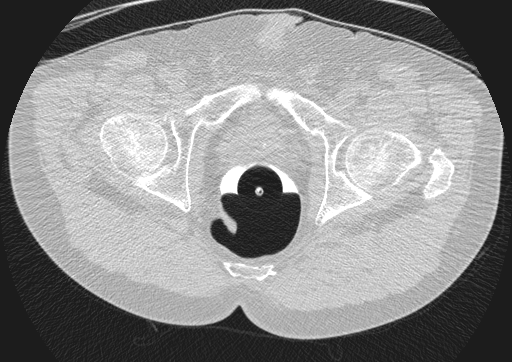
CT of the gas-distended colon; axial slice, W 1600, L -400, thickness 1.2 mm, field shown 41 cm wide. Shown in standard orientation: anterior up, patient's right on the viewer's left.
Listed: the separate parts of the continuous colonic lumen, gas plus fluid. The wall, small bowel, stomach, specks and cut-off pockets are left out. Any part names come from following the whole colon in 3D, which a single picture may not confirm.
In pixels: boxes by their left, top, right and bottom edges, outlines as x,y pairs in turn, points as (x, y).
The fluid lies against the front wall of the bowel, so the patient is prone.
Level: about 15 cm below the top of the iliac crests. The open lumen of the colon shows in one place.
| Part | Side | Place | Width | Content |
| --- | --- | --- | --- | --- |
| rectum | near the midline | (l=211, t=162, r=300, b=257) | 5.5 cm | about 15% fluid, tagged (930 HU), fluid at outline (253,162,265,163,278,168,293,182,297,190,296,193,291,193,290,191,285,191,284,193,281,178,279,178,270,167,268,166,266,168,260,166,254,168,252,166,251,169,246,170,238,178,236,183,236,194,233,192,232,194,227,192,224,195,221,192,221,183,226,173,236,166,246,165) |